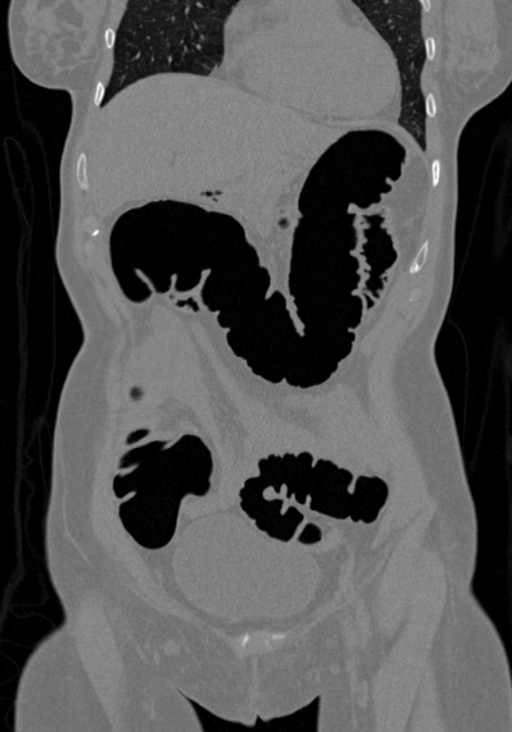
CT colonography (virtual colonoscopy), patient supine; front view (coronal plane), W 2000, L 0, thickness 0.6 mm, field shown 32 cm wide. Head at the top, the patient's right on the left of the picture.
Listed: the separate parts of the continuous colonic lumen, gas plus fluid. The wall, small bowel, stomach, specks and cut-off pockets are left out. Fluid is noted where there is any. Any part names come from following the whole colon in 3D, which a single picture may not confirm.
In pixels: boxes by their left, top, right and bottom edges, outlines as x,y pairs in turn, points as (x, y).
The open lumen of the colon shows in 5 places.
1. Stretch from the left colic (splenic) flexure to the right colic (hepatic) flexure, across the midline: outline (360,131,388,134,404,155,398,177,384,178,390,188,378,201,363,208,352,201,347,205,355,238,348,254,358,275,350,295,360,299,361,309,358,323,346,329,353,334,349,352,322,382,307,387,285,377,273,382,237,355,220,311,203,300,210,268,187,289,176,287,178,275,172,273,163,292,134,268,149,295,139,301,126,295,112,264,111,234,118,219,150,202,188,203,237,221,268,275,263,298,281,294,295,332,303,337,306,325,289,286,294,234,303,217,300,195,328,148); 4.6 cm wide.
2. Cecum, on the patient's right: outline (185,435,196,436,209,452,208,487,202,494,185,493,179,500,170,538,160,547,146,547,125,528,120,516,120,505,137,491,132,489,117,496,115,477,128,475,138,467,138,462,122,466,123,458,132,449,152,442,164,443,160,448,168,449); 3.4 cm wide.
3. Cecum, on the patient's right: (l=128, t=430, r=146, b=442); 0.5 cm wide.
4. Sigmoid colon near the descending colon, on the patient's left: outline (301,453,309,454,312,468,321,459,349,472,351,479,346,490,351,495,361,476,377,477,384,482,386,496,374,519,353,520,350,515,336,517,313,510,311,495,307,493,303,503,294,492,288,497,284,481,278,492,273,485,267,485,261,496,267,502,281,500,281,516,292,507,302,519,286,540,259,528,241,504,245,482,261,474,262,459,282,458,285,454,296,458); 2.4 cm wide.
5. Sigmoid colon, on the patient's left: (l=300, t=525, r=319, b=542); 1.0 cm wide.